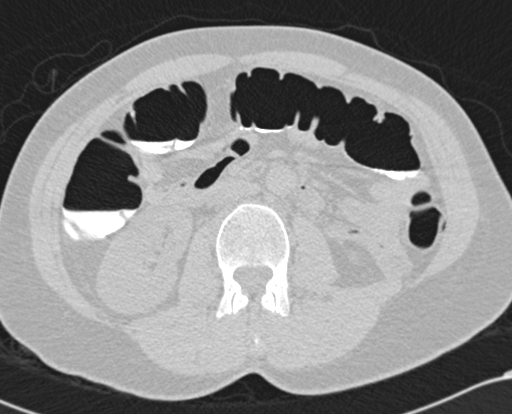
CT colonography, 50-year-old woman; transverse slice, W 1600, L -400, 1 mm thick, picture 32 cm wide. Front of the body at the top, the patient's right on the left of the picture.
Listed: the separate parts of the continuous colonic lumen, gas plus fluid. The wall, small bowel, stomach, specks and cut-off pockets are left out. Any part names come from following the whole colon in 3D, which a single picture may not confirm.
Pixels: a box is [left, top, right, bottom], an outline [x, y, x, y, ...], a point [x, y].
Patient supine (face up): fluid settles along the back wall.
Level: about 5 cm above the top of the iliac crests. 6 separate pieces of colon lumen.
1. Ascending colon, on the patient's right: [63, 139, 141, 240]; 4.2 cm wide; 30% of it is fluid, tagged (570 HU), up to 21 mm deep, fluid at [63, 207, 137, 240].
2. Ascending colon, on the patient's right: [102, 131, 123, 142]; 0.5 cm wide; gas only.
3. Transverse colon, on the patient's right: [125, 82, 205, 152]; 3.6 cm wide; fluid fills about 15%, contrast-tagged, about 1170 HU, up to 10 mm deep, fluid at [132, 137, 193, 152].
4. Transverse colon, on the patient's left: outline [256, 68, 274, 70, 279, 80, 290, 73, 312, 82, 317, 89, 333, 88, 347, 104, 353, 98, 362, 99, 374, 107, 372, 120, 378, 124, 386, 118, 385, 113, 401, 117, 407, 123, 409, 143, 418, 160, 417, 174, 395, 179, 371, 170, 347, 152, 343, 138, 335, 144, 317, 138, 318, 116, 311, 118, 307, 129, 300, 129, 299, 110, 292, 123, 285, 123, 278, 132, 243, 129, 237, 110, 232, 117, 231, 96, 237, 88, 237, 77, 245, 73, 248, 78]; 3.5 cm wide; about 5% fluid, tagged (630 HU), up to 8 mm deep, fluid at [244, 123, 269, 132] and [370, 167, 418, 179].
5. Descending colon, on the patient's left: [410, 208, 439, 246]; 1.7 cm wide; gas-filled, no fluid.
6. Descending colon, on the patient's left: [412, 193, 429, 203]; 0.6 cm wide; filled with gas.
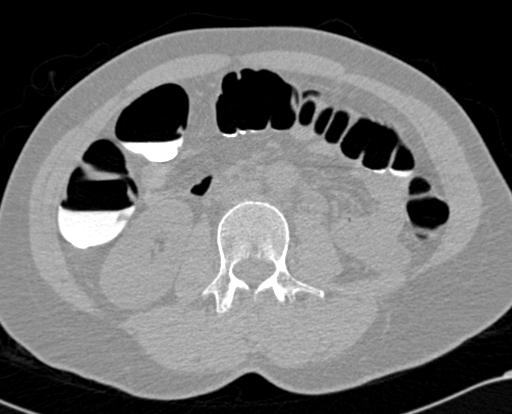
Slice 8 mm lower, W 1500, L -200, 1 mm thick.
10 separate pieces of colon lumen.
1. Ascending colon, on the patient's right: [60, 168, 136, 248]; 3.9 cm wide; 55% of it is fluid, tagged (590 HU), up to 28 mm deep, fluid at [60, 204, 134, 248].
2. Ascending colon, on the patient's right: outline [99, 140, 107, 140, 119, 150, 123, 157, 126, 173, 101, 169, 83, 159, 84, 154, 90, 146]; 1.8 cm wide; no fluid.
3. Transverse colon, on the patient's right: [116, 84, 188, 161]; 3.5 cm wide; fluid fills about 20%, tagged (1480 HU), up to 16 mm deep, fluid at [123, 137, 181, 161].
4. Transverse colon, near the midline: [216, 69, 294, 136]; 3.3 cm wide; a little fluid, tagged (460 HU), fluid at [228, 128, 251, 136].
5. Transverse colon, on the patient's left: [300, 102, 314, 124]; 0.8 cm wide; no fluid.
6. Transverse colon, on the patient's left: [315, 109, 331, 133]; 0.6 cm wide; no fluid.
7. Transverse colon, on the patient's left: outline [338, 112, 343, 112, 346, 114, 346, 125, 336, 141, 328, 141, 326, 138, 326, 133, 335, 115]; 0.9 cm wide; filled with gas.
8. Transverse colon, on the patient's left: outline [360, 119, 369, 120, 394, 132, 397, 141, 389, 154, 386, 166, 392, 167, 399, 146, 403, 146, 409, 151, 413, 161, 407, 176, 371, 171, 363, 163, 365, 155, 363, 149, 355, 158, 343, 152, 341, 143]; 2.0 cm wide; fluid fills about 10%, tagged bright, near 460 HU, up to 7 mm deep, fluid at [371, 166, 410, 176].
9. Descending colon, on the patient's left: [407, 198, 448, 228]; 1.8 cm wide; gas-filled, no fluid.
10. Descending colon, on the patient's left: [410, 179, 429, 193]; 0.8 cm wide; filled with gas.
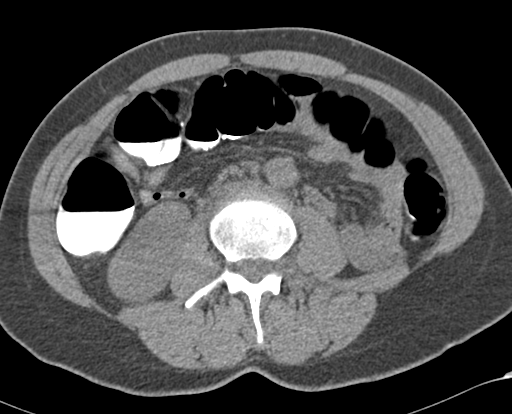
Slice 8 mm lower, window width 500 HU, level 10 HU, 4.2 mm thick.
The open lumen of the colon shows in 7 places.
1. Ascending colon, on the patient's right: [62, 158, 133, 255]; 4.0 cm wide; about 50% fluid, tagged (580 HU), up to 32 mm deep, fluid at [62, 205, 133, 255].
2. Transverse colon, on the patient's right: [117, 95, 167, 164]; 2.9 cm wide; 25% of it is fluid, tagged (980 HU), up to 16 mm deep, fluid at [118, 139, 160, 164].
3. Transverse colon, near the midline: [188, 71, 273, 148]; 2.9 cm wide; about 5% fluid, contrast-tagged, about 570 HU, up to 7 mm deep, fluid at [224, 133, 238, 138] and [189, 138, 217, 148].
4. Transverse colon, near the midline: [277, 95, 291, 120]; 0.8 cm wide; no fluid.
5. Sigmoid colon, on the patient's left: outline [326, 96, 333, 99, 334, 108, 341, 101, 349, 99, 356, 101, 364, 108, 365, 119, 359, 131, 346, 137, 335, 133, 332, 125, 335, 109, 333, 108, 325, 116, 320, 113, 319, 110, 320, 102]; 2.0 cm wide; no fluid.
6. Transverse colon, on the patient's left: [367, 145, 392, 163]; 1.1 cm wide; filled with gas.
7. Descending colon, on the patient's left: [405, 176, 443, 218]; 1.9 cm wide; gas-filled, no fluid.